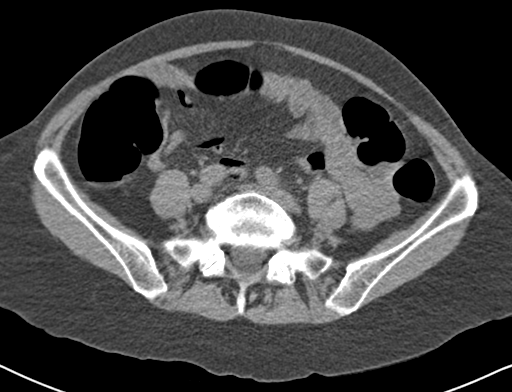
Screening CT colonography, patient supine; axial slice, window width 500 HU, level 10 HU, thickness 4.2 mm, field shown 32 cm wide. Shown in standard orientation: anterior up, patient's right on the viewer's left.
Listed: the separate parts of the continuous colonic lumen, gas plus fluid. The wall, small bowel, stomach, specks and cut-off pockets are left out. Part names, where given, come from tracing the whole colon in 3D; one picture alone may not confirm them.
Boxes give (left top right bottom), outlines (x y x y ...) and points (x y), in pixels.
Level: about 2 cm below the iliac crests. The open lumen of the colon shows in 4 places.
| Part | Side | Place | Width | Content |
| --- | --- | --- | --- | --- |
| ascending colon | on the patient's right | (80 78 160 188) | 3.3 cm | a trace of fluid |
| transverse colon | near the midline | (199 63 246 92) | 1.8 cm | gas only |
| transverse colon | on the patient's left | outline (352 99 362 99 385 112 386 122 395 126 403 142 403 149 398 157 392 160 379 158 372 162 362 159 359 148 371 138 368 134 362 136 351 133 346 124 344 108) | 2.1 cm | filled with gas |
| sigmoid-descending junction | on the patient's left | (394 160 433 198) | 2.0 cm | filled with gas |
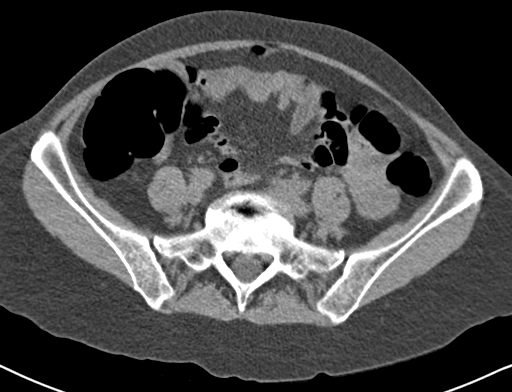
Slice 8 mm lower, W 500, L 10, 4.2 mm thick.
The open lumen of the colon shows in 3 places.
| Part | Side | Place | Width | Content |
| --- | --- | --- | --- | --- |
| ascending colon | on the patient's right | (85 70 180 176) | 3.6 cm | no fluid |
| transverse colon | on the patient's left | outline (371 113 376 113 379 115 385 123 393 129 397 138 397 144 393 149 385 151 378 148 373 141 361 131 361 124) | 1.5 cm | gas only |
| sigmoid-descending junction | on the patient's left | outline (403 156 409 162 420 159 426 168 427 173 425 180 416 190 409 191 404 189 404 180 401 177 399 177 397 181 394 181 388 175 389 167) | 1.5 cm | gas-filled, no fluid |
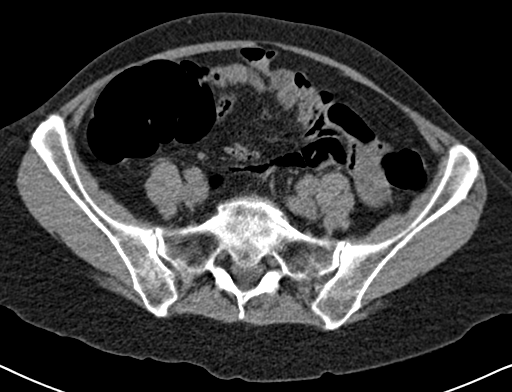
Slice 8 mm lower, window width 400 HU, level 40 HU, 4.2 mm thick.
Colon lumen: 2 pieces.
| Part | Side | Place | Width | Content |
| --- | --- | --- | --- | --- |
| ascending colon near the cecum | on the patient's right | (89 61 213 160) | 3.1 cm | no fluid |
| sigmoid-descending junction | on the patient's left | outline (402 151 401 153 405 157 408 157 412 152 414 153 420 161 420 168 416 177 405 187 393 183 389 179 387 173 394 165 396 156) | 1.6 cm | no fluid |